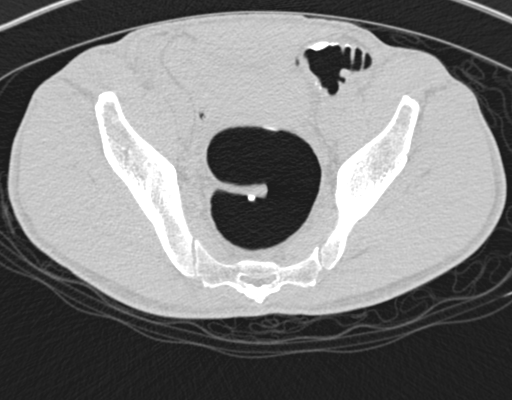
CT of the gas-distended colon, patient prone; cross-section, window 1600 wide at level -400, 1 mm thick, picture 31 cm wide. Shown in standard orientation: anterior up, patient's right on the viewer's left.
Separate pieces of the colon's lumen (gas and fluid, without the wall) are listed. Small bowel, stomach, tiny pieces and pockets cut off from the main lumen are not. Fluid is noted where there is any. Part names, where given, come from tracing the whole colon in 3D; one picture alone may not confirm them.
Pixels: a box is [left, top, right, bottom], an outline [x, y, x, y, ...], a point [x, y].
Height: about 9 cm below the top of the iliac crests. 2 separate pieces of colon lumen.
Sigmoid colon near the rectum, near the midline, at [208, 128, 320, 248]: 3.5 cm wide, gas-filled; some tagged residue lies along the wall. Sigmoid colon, on the patient's left, at outline [321, 42, 335, 43, 342, 54, 346, 48, 349, 48, 349, 63, 351, 65, 355, 62, 356, 49, 360, 51, 358, 69, 351, 67, 341, 67, 339, 69, 338, 76, 343, 81, 340, 79, 336, 81, 337, 89, 334, 93, 329, 92, 328, 88, 322, 84, 321, 79, 310, 68, 310, 63, 305, 53, 312, 45]: 2.0 cm wide, fluid fills about 10%, tagged bright, near 1090 HU, up to 6 mm deep, fluid at [310, 42, 332, 50].